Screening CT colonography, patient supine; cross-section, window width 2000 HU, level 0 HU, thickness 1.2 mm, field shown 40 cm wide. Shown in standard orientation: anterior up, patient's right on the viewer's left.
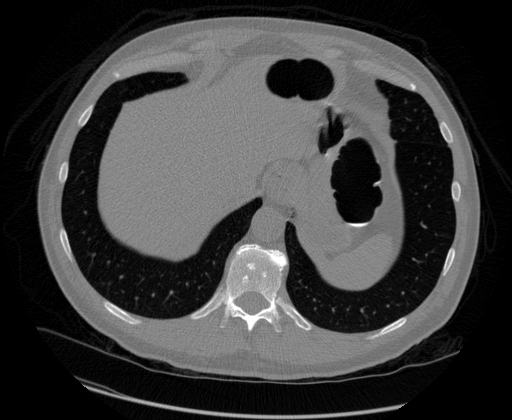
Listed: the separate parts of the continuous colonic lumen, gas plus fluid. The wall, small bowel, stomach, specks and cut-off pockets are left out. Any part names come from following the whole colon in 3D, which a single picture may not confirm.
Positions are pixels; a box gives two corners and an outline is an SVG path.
The slice lies about 14 cm above the iliac crests. Colon lumen: 2 pieces.
| Part | Side | Place | Width | Content |
| --- | --- | --- | --- | --- |
| transverse colon | on the patient's left | x1=267 y1=59 x2=332 y2=99 | 3.0 cm | filled with gas |
| splenic flexure | on the patient's left | x1=331 y1=139 x2=381 y2=227 | 3.2 cm | under 5% fluid, contrast-tagged, about 700 HU, up to 5 mm deep, fluid at x1=349 y1=221 x2=367 y2=227 |
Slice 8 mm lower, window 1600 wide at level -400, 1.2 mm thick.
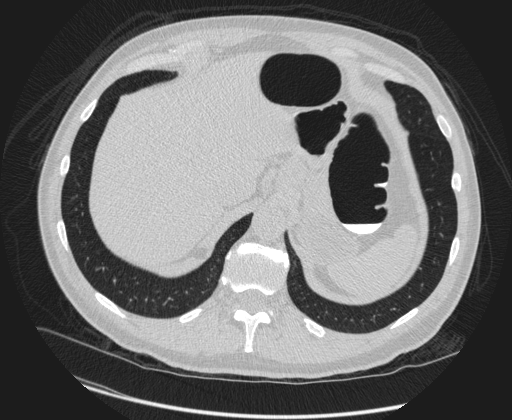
The open lumen of the colon shows in 2 places.
| Part | Side | Place | Width | Content |
| --- | --- | --- | --- | --- |
| transverse colon | on the patient's left | x1=260 y1=54 x2=340 y2=105 | 4.0 cm | gas-filled, no fluid |
| splenic flexure | on the patient's left | x1=329 y1=114 x2=388 y2=233 | 3.8 cm | about 5% fluid, tagged bright, near 1020 HU, up to 9 mm deep, fluid at x1=343 y1=222 x2=380 y2=233 |
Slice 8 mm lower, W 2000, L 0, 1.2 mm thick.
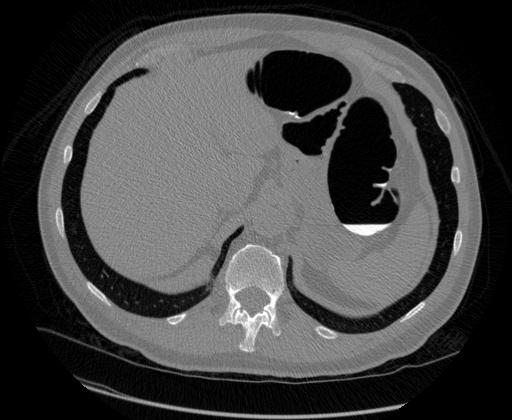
2 separate pieces of colon lumen.
| Part | Side | Place | Width | Content |
| --- | --- | --- | --- | --- |
| transverse colon | on the patient's left | x1=247 y1=51 x2=350 y2=116 | 4.8 cm | a little fluid, tagged bright, near 420 HU, up to 5 mm deep, fluid at x1=285 y1=110 x2=296 y2=116 |
| descending colon running into the splenic flexure | on the patient's left | x1=328 y1=98 x2=397 y2=235 | 4.1 cm | fluid fills about 5%, contrast-tagged, about 970 HU, up to 11 mm deep, fluid at x1=343 y1=222 x2=389 y2=235 |